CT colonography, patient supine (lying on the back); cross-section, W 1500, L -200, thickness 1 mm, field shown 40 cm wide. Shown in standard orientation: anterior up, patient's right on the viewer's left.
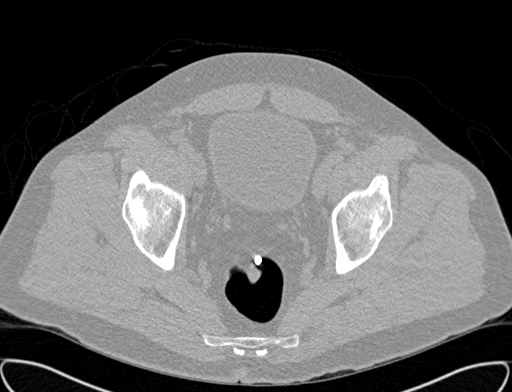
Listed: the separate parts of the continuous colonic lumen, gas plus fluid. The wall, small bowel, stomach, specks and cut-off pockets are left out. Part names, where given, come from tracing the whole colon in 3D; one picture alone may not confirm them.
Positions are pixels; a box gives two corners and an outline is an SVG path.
The slice lies about 12 cm below the top of the iliac crests. One piece of colon lumen.
1. Rectum near the sigmoid colon, near the midline: x1=226 y1=258 x2=282 y2=321; 2.9 cm wide; gas-filled; some tagged residue lies along the wall.